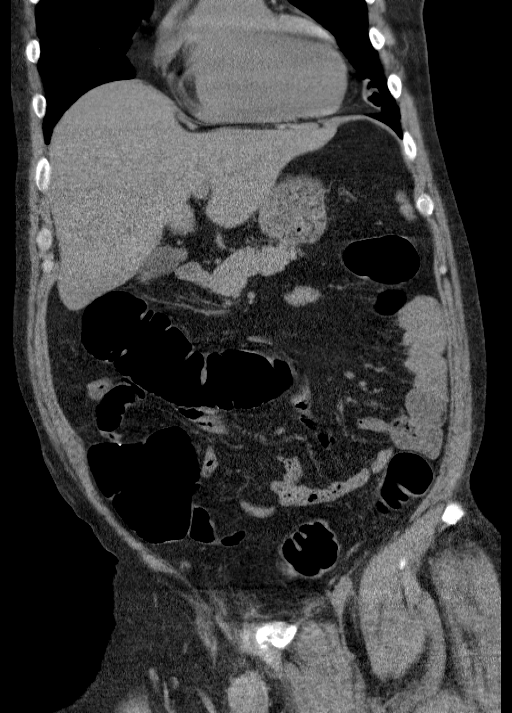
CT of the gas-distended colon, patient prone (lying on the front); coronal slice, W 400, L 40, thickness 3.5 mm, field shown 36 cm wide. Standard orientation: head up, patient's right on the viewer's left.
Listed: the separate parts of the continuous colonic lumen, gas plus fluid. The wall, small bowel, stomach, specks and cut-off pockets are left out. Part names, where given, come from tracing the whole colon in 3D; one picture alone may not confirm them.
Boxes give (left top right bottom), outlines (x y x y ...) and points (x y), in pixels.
Colon lumen: 8 pieces.
| Part | Side | Place | Width | Content |
| --- | --- | --- | --- | --- |
| transverse colon | on the patient's right | outline (111 293 121 293 144 304 136 319 139 325 148 313 146 326 159 314 168 321 163 333 174 328 181 334 190 346 178 368 195 353 200 355 198 394 209 378 210 355 222 359 231 352 251 354 266 361 278 391 249 407 244 407 243 402 237 407 232 398 230 407 224 408 216 402 177 402 148 389 116 366 115 362 130 351 128 346 112 359 115 349 107 349 100 358 85 344 87 309) | 3.6 cm | gas only |
| cecum | on the patient's right | (90 427 197 541) | 4.7 cm | gas-filled, no fluid |
| transverse colon | near the midline | (277 362 286 384) | 0.5 cm | no fluid |
| sigmoid colon | on the patient's left | outline (316 525 320 525 329 533 329 540 335 546 333 559 327 566 318 564 314 572 303 572 286 557 284 548 289 541 296 553 298 555 301 554 304 546 296 536 302 541 306 541 310 534 302 528) | 2.1 cm | gas only |
| left colic (splenic) flexure | on the patient's left | (345 237 418 280) | 3.0 cm | gas only |
| transverse colon near the left colic (splenic) flexure | on the patient's left | (381 295 398 311) | 1.0 cm | gas only |
| sigmoid colon | on the patient's left | (385 482 403 506) | 0.6 cm | no fluid |
| junction of the sigmoid and descending colon | on the patient's left | (390 454 431 491) | 2.1 cm | filled with gas |